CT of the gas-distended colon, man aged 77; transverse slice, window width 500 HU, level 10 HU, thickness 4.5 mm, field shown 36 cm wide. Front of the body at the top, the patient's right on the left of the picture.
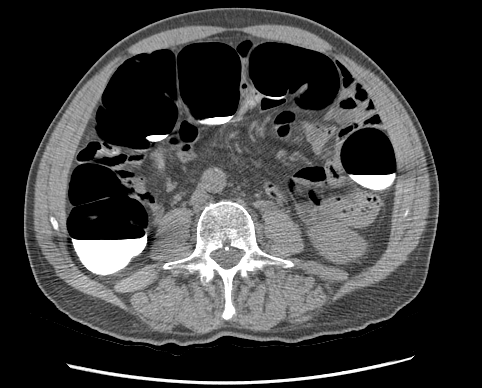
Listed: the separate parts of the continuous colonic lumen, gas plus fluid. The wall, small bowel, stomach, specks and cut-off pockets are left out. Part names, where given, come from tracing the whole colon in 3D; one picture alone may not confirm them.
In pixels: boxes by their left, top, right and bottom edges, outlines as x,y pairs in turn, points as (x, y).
The fluid lies against the posterior wall of the bowel, so the patient is supine (face up).
Height: about 3 cm above the iliac crests. Colon lumen: 5 pieces.
| Part | Side | Place | Width | Content |
| --- | --- | --- | --- | --- |
| ascending colon | on the patient's right | (l=68, t=165, r=145, b=273) | 4.0 cm | fluid fills about 35%, tagged (1120 HU), up to 30 mm deep, fluid at (l=73, t=234, r=145, b=273) |
| transverse colon near the hepatic flexure | on the patient's right | (l=97, t=50, r=176, b=146) | 4.3 cm | a little fluid, contrast-tagged, about 2310 HU, up to 5 mm deep, fluid at (l=145, t=134, r=166, b=140) |
| transverse colon | near the midline | (l=179, t=43, r=239, b=123) | 4.4 cm | about 5% fluid, tagged bright, near 1640 HU, up to 7 mm deep, fluid at (l=201, t=114, r=232, b=123) |
| sigmoid colon | on the patient's left | (l=251, t=43, r=337, b=107) | 3.5 cm | no fluid |
| descending colon | on the patient's left | (l=342, t=129, r=394, b=189) | 3.7 cm | 20% of it is fluid, tagged bright, near 1150 HU, up to 13 mm deep, fluid at (l=350, t=172, r=393, b=189) |